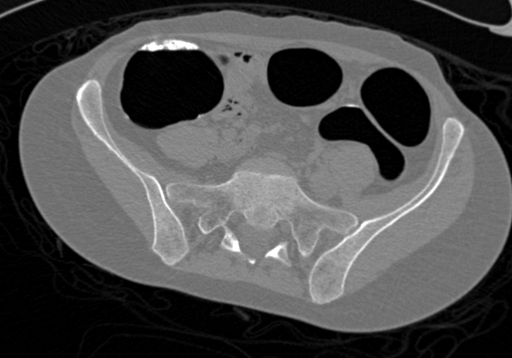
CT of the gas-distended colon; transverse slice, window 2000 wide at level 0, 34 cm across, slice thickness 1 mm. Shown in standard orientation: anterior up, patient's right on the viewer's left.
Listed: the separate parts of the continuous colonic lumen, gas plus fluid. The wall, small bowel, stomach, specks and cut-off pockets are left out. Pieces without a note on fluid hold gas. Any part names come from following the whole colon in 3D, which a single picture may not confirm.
Boxes give (left top right bottom), outlines (x y x y ...) and points (x y), in pixels.
Position: prone (lying on the front), as the fluid layers on the anterior side.
Height: about 4 cm below the iliac crests. Colon lumen: 4 pieces.
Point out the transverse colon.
On the patient's left, (268 49 341 105), 3.8 cm wide; on the patient's left, (361 68 429 145), 3.6 cm wide.
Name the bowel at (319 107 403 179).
Sigmoid-descending junction, 2.1 cm wide.
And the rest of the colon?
Cecum-ascending junction, on the patient's right, (121 40 222 127), 5.3 cm wide, about 5% fluid, tagged bright, near 1070 HU, up to 8 mm deep, fluid at (140 40 198 51).